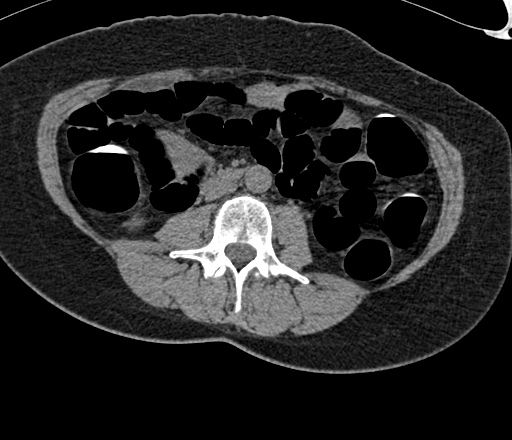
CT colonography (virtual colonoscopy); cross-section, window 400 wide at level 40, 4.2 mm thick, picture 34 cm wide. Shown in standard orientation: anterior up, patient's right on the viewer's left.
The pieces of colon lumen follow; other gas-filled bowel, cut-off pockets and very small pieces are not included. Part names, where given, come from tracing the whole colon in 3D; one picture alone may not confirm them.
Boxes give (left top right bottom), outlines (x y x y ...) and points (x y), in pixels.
Patient prone (lying on the front): fluid settles along the anterior wall.
Level: about 6 cm above the iliac crests. Colon lumen: 4 pieces.
1. Ascending colon near the hepatic flexure, on the patient's right: (75 146 137 210); 3.5 cm wide; about 5% fluid, contrast-tagged, about 530 HU, up to 7 mm deep, fluid at (93 146 125 156).
2. Descending colon, on the patient's left: (345 242 388 277); 2.3 cm wide; gas only.
3. Transverse colon, on the patient's left: (368 118 426 175); 3.0 cm wide; gas, with bright residue at its wall.
4. Transverse colon, on the patient's left: (388 198 424 231); 1.9 cm wide; no fluid.